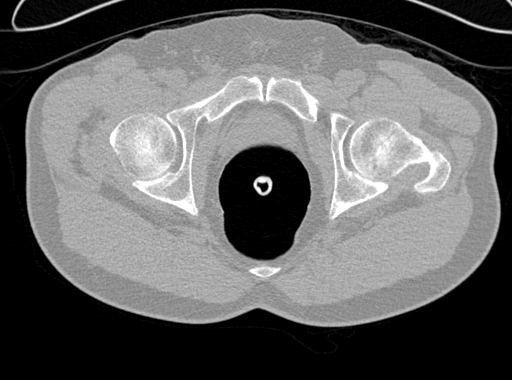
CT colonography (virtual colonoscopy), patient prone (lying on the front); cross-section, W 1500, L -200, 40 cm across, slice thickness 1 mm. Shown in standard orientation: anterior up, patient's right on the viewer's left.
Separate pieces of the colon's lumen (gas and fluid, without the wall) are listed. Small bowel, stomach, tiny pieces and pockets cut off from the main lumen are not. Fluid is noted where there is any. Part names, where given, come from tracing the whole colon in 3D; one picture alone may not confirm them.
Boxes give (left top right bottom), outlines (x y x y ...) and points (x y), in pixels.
Height: about 14 cm below the top of the iliac crests. One piece of colon lumen.
1. Rectum, near the midline: (219 147 309 258) (without the non-lumen island at outline (260 174 269 175 273 181 272 190 266 196 260 196 252 186 253 180)); 4.9 cm wide; gas, with bright residue at its wall.